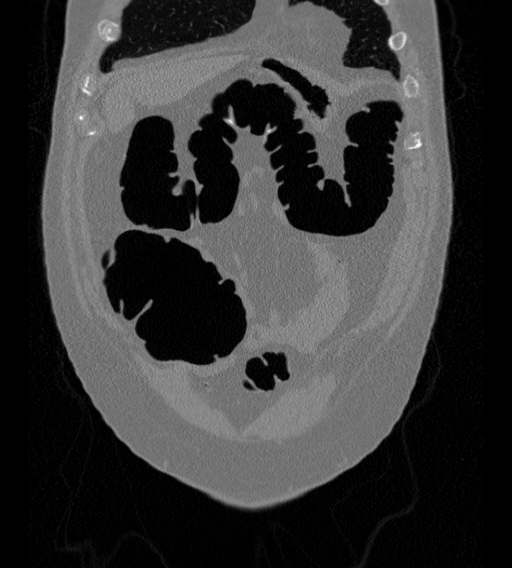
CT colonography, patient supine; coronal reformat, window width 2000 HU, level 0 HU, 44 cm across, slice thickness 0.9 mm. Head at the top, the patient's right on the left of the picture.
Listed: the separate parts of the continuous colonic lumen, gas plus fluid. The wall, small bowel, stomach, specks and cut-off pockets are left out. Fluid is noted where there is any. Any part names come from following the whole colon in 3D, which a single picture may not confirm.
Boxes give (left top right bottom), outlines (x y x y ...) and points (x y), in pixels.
Colon lumen: 3 pieces.
1. Loop of colon, on the patient's right: (105 230 245 364); 7.2 cm wide.
2. Loop of colon, across the midline: outline (239 80 253 88 282 88 294 105 292 119 301 123 296 133 313 138 306 152 315 152 316 160 306 167 318 166 323 173 314 185 322 191 325 180 334 181 349 208 344 150 359 144 350 140 347 121 369 113 370 103 396 104 401 117 393 122 394 140 387 141 392 153 385 155 391 159 391 193 372 225 348 235 294 226 285 211 290 204 278 196 284 181 276 175 285 166 271 163 282 144 265 147 278 126 268 121 260 134 249 124 240 127 230 103 221 118 235 132 233 141 221 136 238 177 230 212 217 222 202 222 197 203 184 230 155 228 127 216 121 172 139 121 151 116 169 121 169 152 177 165 166 174 178 179 170 193 182 196 191 181 197 198 204 184 188 143 203 129 200 121 214 112 215 98); 4.2 cm wide; gas-filled; some tagged residue lies along the wall.
3. Loop of colon, near the midline: outline (265 353 273 353 277 356 278 354 283 355 285 359 285 369 288 373 288 377 282 380 275 372 273 373 272 378 274 384 272 388 267 389 259 387 246 373 247 363 252 358 259 358 262 364 266 367 269 364 263 356); 1.7 cm wide.